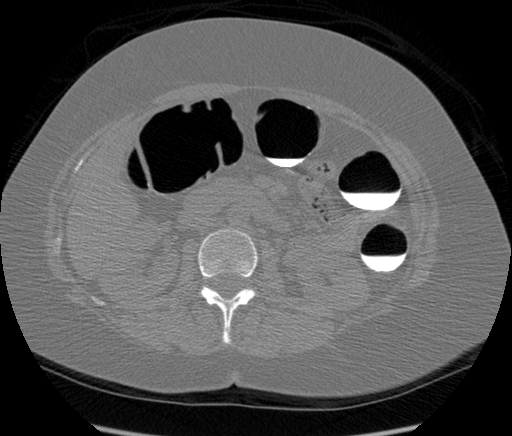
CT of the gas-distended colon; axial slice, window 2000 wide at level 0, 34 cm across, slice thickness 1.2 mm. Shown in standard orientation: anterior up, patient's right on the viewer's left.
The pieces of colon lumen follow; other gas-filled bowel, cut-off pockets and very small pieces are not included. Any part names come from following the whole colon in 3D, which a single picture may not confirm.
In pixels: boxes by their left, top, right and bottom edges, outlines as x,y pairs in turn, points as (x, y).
Position: supine, as the fluid layers on the back side.
Level: about 6 cm above the top of the iliac crests. 5 separate pieces of colon lumen.
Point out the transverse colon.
On the patient's left, (l=256, t=99, r=317, b=166), 3.8 cm wide, about 10% fluid, tagged (2020 HU), up to 7 mm deep, fluid at (l=267, t=156, r=303, b=166); on the patient's left, (l=339, t=152, r=399, b=210), 3.5 cm wide, about 35% fluid, tagged (2310 HU), up to 15 mm deep, fluid at (l=341, t=189, r=399, b=210).
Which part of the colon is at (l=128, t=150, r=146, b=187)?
Ascending colon near the hepatic flexure, 0.8 cm wide, no fluid.
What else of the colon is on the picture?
Hepatic flexure running into the ascending colon, on the patient's right, (l=140, t=99, r=242, b=192), 4.6 cm wide, gas only.
Descending colon, on the patient's left, (l=361, t=225, r=405, b=271), 2.8 cm wide, 40% of it is fluid, tagged (1260 HU), up to 13 mm deep, fluid at (l=361, t=252, r=405, b=271).
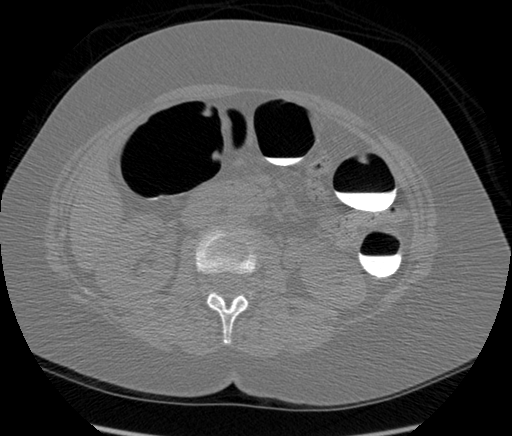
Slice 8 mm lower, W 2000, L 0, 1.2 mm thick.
4 separate pieces of colon lumen.
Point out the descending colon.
On the patient's left, (l=359, t=233, r=398, b=277), 2.5 cm wide, about 55% fluid, tagged bright, near 1290 HU, up to 17 mm deep, fluid at (l=359, t=253, r=398, b=277).
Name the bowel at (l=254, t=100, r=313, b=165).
Transverse colon, 3.6 cm wide, about 10% fluid, tagged (1260 HU), up to 7 mm deep, fluid at (l=265, t=156, r=302, b=165).
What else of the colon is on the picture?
Hepatic flexure running into the ascending colon, on the patient's right, (l=121, t=102, r=222, b=199), 5.2 cm wide, gas-filled, no fluid.
Transverse colon, on the patient's left, (l=333, t=154, r=395, b=211), 3.0 cm wide, about 40% fluid, tagged bright, near 2190 HU, up to 15 mm deep, fluid at (l=336, t=189, r=395, b=211).
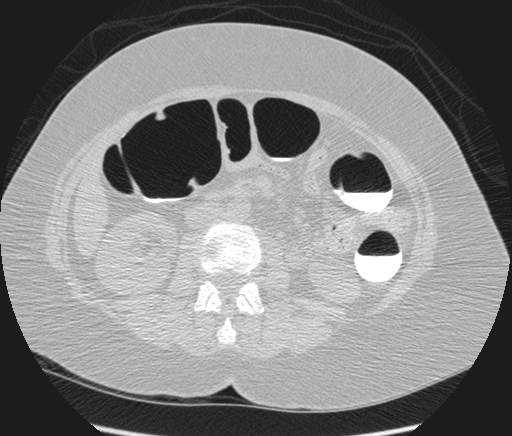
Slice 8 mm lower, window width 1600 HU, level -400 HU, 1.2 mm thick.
Colon lumen: 4 pieces.
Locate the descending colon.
On the patient's left, (l=358, t=231, r=400, b=281), 2.6 cm wide, 65% of it is fluid, tagged (1420 HU), up to 20 mm deep, fluid at (l=358, t=252, r=400, b=281).
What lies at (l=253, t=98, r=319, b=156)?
Transverse colon, 3.6 cm wide, gas, with bright residue at its wall.
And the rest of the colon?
Hepatic flexure running into the ascending colon, on the patient's right, (l=103, t=100, r=220, b=202), 4.7 cm wide, a little fluid, contrast-tagged, about 480 HU, up to 5 mm deep, fluid at (l=144, t=196, r=180, b=202).
Transverse colon, on the patient's left, (l=330, t=154, r=391, b=211), 3.0 cm wide, about 35% fluid, tagged bright, near 1580 HU, up to 15 mm deep, fluid at (l=335, t=189, r=391, b=211).